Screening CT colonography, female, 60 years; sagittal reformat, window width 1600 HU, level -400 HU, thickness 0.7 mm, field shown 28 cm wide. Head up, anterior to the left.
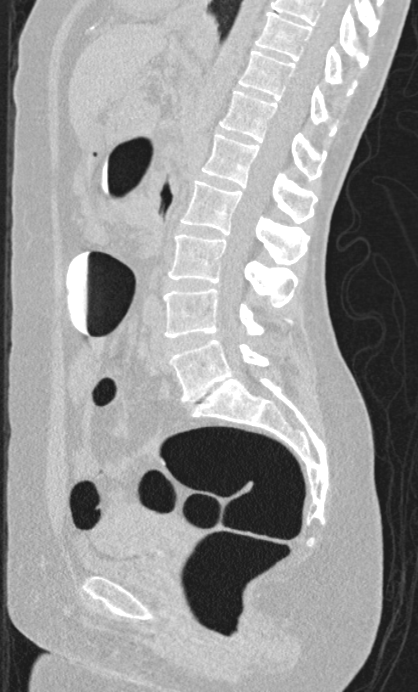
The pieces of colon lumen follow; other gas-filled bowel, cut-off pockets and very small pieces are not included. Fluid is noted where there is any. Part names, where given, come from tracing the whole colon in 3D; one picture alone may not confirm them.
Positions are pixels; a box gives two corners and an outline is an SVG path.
The fluid lies against the anterior wall of the bowel, so the patient is prone (face down).
The plane lies in the midline. Colon lumen: 4 pieces.
1. Loop of colon: x1=66 y1=252 x2=134 y2=336; 4.3 cm wide; 35% of it is fluid, tagged (620 HU), up to 17 mm deep, fluid at x1=66 y1=252 x2=91 y2=333.
2. Loop of colon: x1=103 y1=137 x2=151 y2=195; 2.5 cm wide; 10% of it is fluid, contrast-tagged, about 620 HU, up to 5 mm deep, fluid at x1=103 y1=161 x2=109 y2=191.
3. Loop of colon: outline M206 427L263 435L277 441L294 457L304 483L297 534L287 539L225 526L226 507L250 492L252 479L223 496L189 487L173 475L161 455L165 441L173 435Z; 4.3 cm wide.
4. Loop of colon: outline M220 531L285 545L289 550L244 585L241 611L235 629L228 635L200 622L183 583L184 569L195 548L208 535Z; 4.0 cm wide.